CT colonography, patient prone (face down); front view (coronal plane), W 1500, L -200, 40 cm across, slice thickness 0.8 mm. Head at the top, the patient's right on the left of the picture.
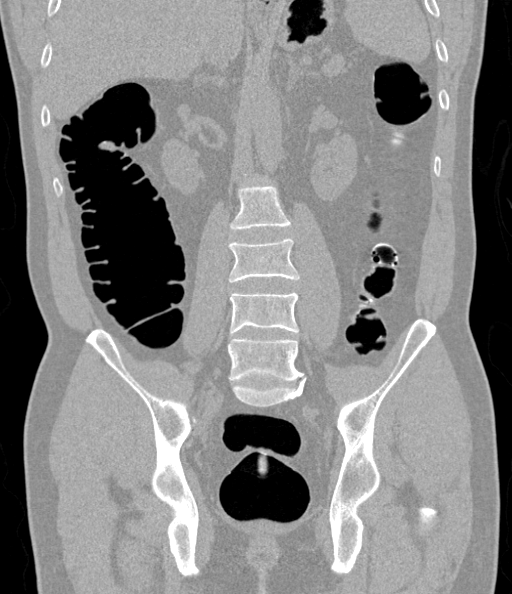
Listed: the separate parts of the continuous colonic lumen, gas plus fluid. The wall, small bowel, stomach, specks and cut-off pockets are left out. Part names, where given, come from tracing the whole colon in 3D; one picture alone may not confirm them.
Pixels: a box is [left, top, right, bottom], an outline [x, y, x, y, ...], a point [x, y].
Colon lumen: 7 pieces.
1. Stretch from the right colic (hepatic) flexure to the cecum, on the patient's right: outline [127, 83, 148, 94, 154, 130, 142, 141, 136, 127, 132, 146, 111, 139, 96, 145, 122, 153, 120, 160, 128, 157, 121, 170, 135, 164, 143, 172, 131, 183, 147, 178, 156, 190, 151, 199, 163, 200, 184, 278, 166, 282, 181, 286, 178, 302, 126, 328, 107, 307, 117, 300, 102, 301, 94, 291, 95, 283, 111, 281, 94, 280, 90, 266, 109, 261, 87, 260, 85, 252, 100, 245, 84, 246, 82, 228, 94, 225, 83, 223, 82, 214, 97, 211, 82, 207, 90, 198, 77, 202, 85, 187, 72, 188, 69, 173, 76, 171, 66, 166, 76, 161, 62, 159, 60, 143, 72, 140, 62, 132, 72, 117, 83, 120, 107, 90]; 5.7 cm wide; gas-filled, no fluid.
2. Cecum, on the patient's right: outline [173, 309, 178, 309, 181, 312, 182, 322, 179, 335, 170, 344, 152, 347, 142, 343, 129, 332, 131, 329]; 2.4 cm wide; filled with gas.
3. Rectum, near the midline: [220, 453, 309, 521]; 3.9 cm wide; no fluid.
4. Rectosigmoid region, near the midline: [223, 415, 299, 455]; 2.5 cm wide; filled with gas.
5. Sigmoid-descending junction, on the patient's left: outline [359, 317, 369, 321, 379, 320, 385, 334, 380, 334, 374, 342, 383, 342, 384, 344, 381, 348, 371, 348, 365, 353, 359, 352, 356, 348, 361, 347, 363, 345, 362, 343, 359, 341, 348, 340, 346, 331, 350, 326, 356, 324]; 1.9 cm wide; gas only.
6. Descending colon, on the patient's left: outline [378, 244, 385, 244, 391, 248, 396, 259, 395, 266, 391, 268, 394, 273, 391, 279, 390, 289, 376, 297, 365, 288, 365, 280, 376, 271, 377, 267, 375, 266, 378, 262, 374, 260, 373, 252]; 1.8 cm wide; gas, with bright residue at its wall.
7. Left colic (splenic) flexure, on the patient's left: [375, 63, 430, 123]; 3.3 cm wide; no fluid.